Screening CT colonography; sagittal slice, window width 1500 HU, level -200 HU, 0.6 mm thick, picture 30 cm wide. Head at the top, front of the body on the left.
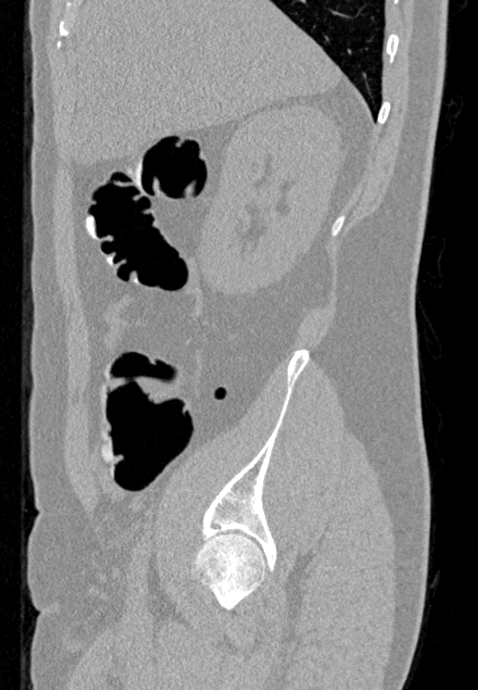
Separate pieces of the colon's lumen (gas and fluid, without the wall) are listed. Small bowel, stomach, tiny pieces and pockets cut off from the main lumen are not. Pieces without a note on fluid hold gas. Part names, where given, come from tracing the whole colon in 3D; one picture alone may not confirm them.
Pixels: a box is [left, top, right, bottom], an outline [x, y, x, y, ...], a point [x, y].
Position: prone, as the fluid layers on the anterior side.
The plane lies 9 cm right of the midline. 4 separate pieces of colon lumen.
| Part | Place | Width | Content |
| --- | --- | --- | --- |
| transverse colon | outline [108, 183, 133, 186, 138, 191, 131, 197, 133, 201, 141, 197, 149, 201, 148, 208, 140, 211, 150, 214, 151, 226, 183, 261, 187, 274, 181, 287, 149, 286, 140, 281, 136, 269, 129, 271, 126, 281, 118, 276, 127, 259, 115, 263, 116, 251, 106, 253, 101, 247, 105, 241, 111, 243, 114, 236, 93, 238, 86, 226, 87, 217, 93, 215, 89, 210, 97, 203, 93, 198, 95, 192] | 2.7 cm | a little fluid, tagged (600 HU), up to 8 mm deep, fluid at [86, 216, 98, 238] |
| cecum | outline [131, 381, 154, 405, 181, 401, 180, 411, 184, 416, 187, 412, 192, 427, 185, 446, 140, 489, 124, 488, 115, 479, 116, 465, 124, 459, 123, 454, 113, 454, 111, 458, 103, 454, 113, 439, 110, 421, 102, 420, 102, 396] | 4.0 cm | fluid fills about 5%, up to 4 mm deep, fluid at [102, 393, 108, 423] and [103, 442, 113, 458] |
| cecum near the ascending colon | outline [131, 352, 146, 357, 148, 362, 154, 366, 157, 365, 156, 361, 167, 364, 173, 370, 172, 376, 169, 379, 162, 379, 161, 377, 156, 376, 136, 375, 129, 379, 125, 376, 113, 375, 111, 372, 113, 364, 123, 354] | 1.5 cm | gas |
| right colic (hepatic) flexure | [133, 137, 205, 198] | 2.5 cm | fluid fills about 5%, tagged bright, near 420 HU, up to 7 mm deep, fluid at [133, 165, 143, 185] |